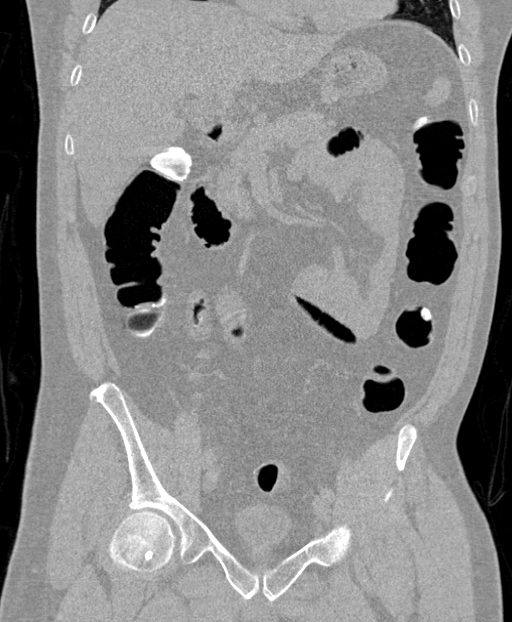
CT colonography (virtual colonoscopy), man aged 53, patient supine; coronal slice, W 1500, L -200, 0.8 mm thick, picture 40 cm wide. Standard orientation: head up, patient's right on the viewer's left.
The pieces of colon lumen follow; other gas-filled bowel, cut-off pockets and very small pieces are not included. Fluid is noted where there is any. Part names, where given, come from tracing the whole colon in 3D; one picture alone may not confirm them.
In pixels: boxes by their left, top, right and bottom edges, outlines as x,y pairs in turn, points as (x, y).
The open lumen of the colon shows in 7 places.
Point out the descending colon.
On the patient's left, (l=396, t=308, r=430, b=346), 2.2 cm wide, gas-filled; some tagged residue lies along the wall; on the patient's left, (l=406, t=203, r=456, b=284), 3.5 cm wide; on the patient's left, (l=414, t=121, r=463, b=189), 3.0 cm wide, gas-filled; some tagged residue lies along the wall.
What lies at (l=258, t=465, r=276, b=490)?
Sigmoid colon, 1.4 cm wide.
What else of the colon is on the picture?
Right colic (hepatic) flexure running into the ascending colon, on the patient's right, outline (169,147,180,147,191,162,183,179,169,180,179,187,174,190,167,217,159,229,150,225,148,230,159,236,159,240,151,240,154,249,149,255,160,266,155,283,165,302,158,306,139,302,124,305,118,298,119,290,141,283,113,282,111,269,116,265,106,258,111,248,105,236,106,224,126,188,140,173,147,170,165,176,151,164,151,159), 3.8 cm wide, fluid fills about 15%, contrast-tagged, about 690 HU, fluid at (l=151, t=149, r=191, b=179) and (l=140, t=299, r=162, b=305).
Ascending colon, on the patient's right, (l=128, t=309, r=158, b=335), 1.9 cm wide, both gas and fluid.
Junction of the sigmoid and descending colon, on the patient's left, (l=363, t=379, r=403, b=411), 2.1 cm wide.